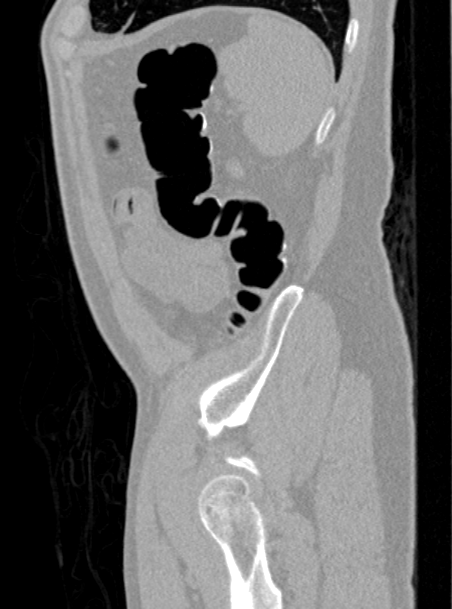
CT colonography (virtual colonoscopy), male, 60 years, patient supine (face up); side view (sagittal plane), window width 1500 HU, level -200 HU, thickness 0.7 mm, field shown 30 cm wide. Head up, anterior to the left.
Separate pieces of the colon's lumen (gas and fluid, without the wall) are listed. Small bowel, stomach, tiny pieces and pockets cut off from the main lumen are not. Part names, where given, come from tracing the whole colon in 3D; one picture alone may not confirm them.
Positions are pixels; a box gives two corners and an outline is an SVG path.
The plane lies 11 cm left of the midline. 2 separate pieces of colon lumen.
1. Descending colon running into the left colic (splenic) flexure: outline M189 44L207 47L216 67L201 105L181 109L191 120L200 115L198 134L208 141L210 181L191 203L213 199L221 211L238 200L264 208L267 221L282 231L276 255L281 269L267 288L241 281L240 269L247 264L231 250L232 241L248 231L238 227L241 210L228 233L215 234L219 212L199 237L177 230L161 212L157 179L167 176L148 158L135 104L136 91L148 85L140 81L138 67L148 53L162 49L172 55Z; 3.7 cm wide; gas, with bright residue at its wall.
2. Sigmoid-descending junction: x1=238 y1=290 x2=259 y2=310; 1.0 cm wide; no fluid.